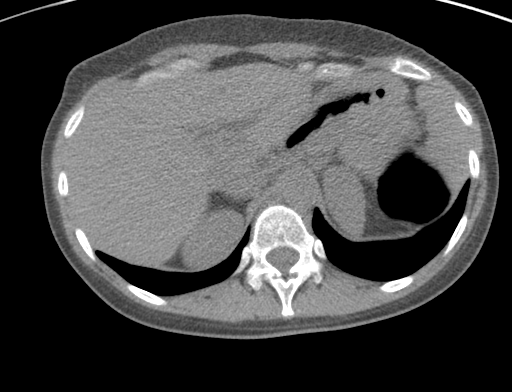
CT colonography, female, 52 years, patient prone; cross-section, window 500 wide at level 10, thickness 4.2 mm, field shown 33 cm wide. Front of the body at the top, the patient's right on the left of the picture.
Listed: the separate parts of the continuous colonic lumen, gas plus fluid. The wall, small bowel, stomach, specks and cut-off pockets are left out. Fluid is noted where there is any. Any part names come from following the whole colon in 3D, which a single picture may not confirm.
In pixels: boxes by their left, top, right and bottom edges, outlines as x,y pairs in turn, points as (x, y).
The slice lies about 16 cm above the top of the iliac crests. The open lumen of the colon shows in one place.
Splenic flexure, on the patient's left, at (l=381, t=162, r=443, b=219): 3.0 cm wide.
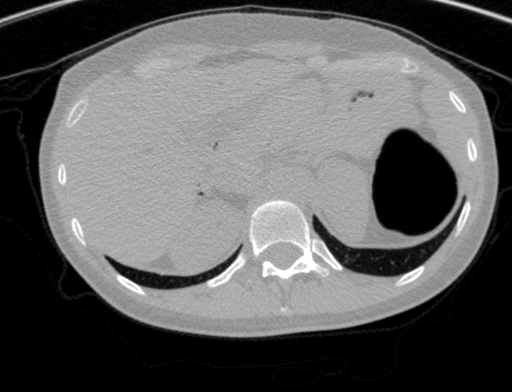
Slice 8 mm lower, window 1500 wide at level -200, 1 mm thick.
The open lumen of the colon shows in one place.
Splenic flexure, on the patient's left, at (l=373, t=130, r=456, b=234): 5.3 cm wide.
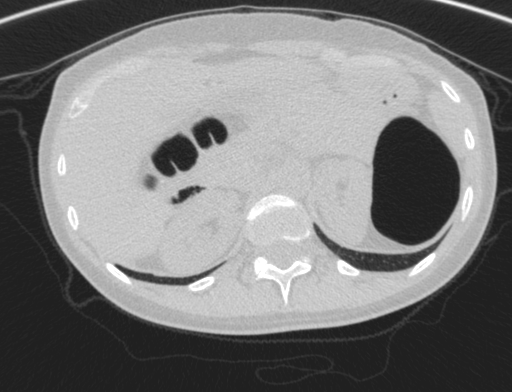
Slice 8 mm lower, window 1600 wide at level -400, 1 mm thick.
Colon lumen: 3 pieces.
Transverse colon running into the right colic (hepatic) flexure, on the patient's right, at (l=153, t=136, r=196, b=174): 1.7 cm wide. Transverse colon near the right colic (hepatic) flexure, on the patient's right, at (l=194, t=119, r=225, b=146): 0.9 cm wide. Splenic flexure, on the patient's left, at (l=372, t=118, r=458, b=244): 5.5 cm wide.